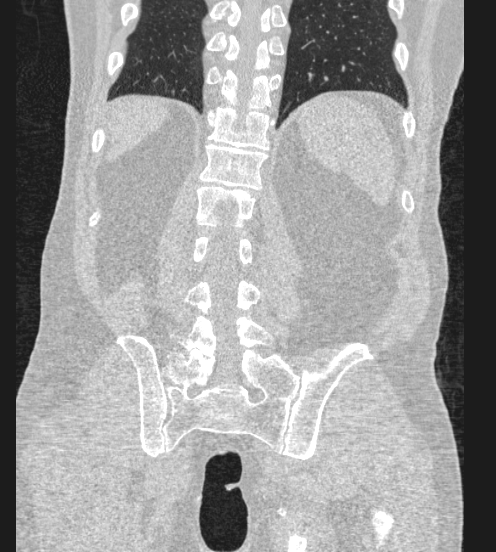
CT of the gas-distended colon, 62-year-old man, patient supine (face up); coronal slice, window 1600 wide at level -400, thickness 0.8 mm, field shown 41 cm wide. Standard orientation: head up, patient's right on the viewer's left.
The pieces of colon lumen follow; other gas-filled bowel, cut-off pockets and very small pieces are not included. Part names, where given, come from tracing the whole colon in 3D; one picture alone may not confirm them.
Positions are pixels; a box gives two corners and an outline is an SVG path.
The open lumen of the colon shows in one place.
| Part | Place | Width | Content |
| --- | --- | --- | --- |
| rectum | x1=200 y1=452 x2=246 y2=550 | 3.8 cm | no fluid |